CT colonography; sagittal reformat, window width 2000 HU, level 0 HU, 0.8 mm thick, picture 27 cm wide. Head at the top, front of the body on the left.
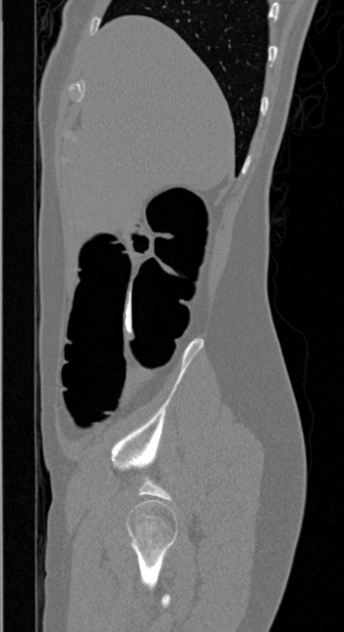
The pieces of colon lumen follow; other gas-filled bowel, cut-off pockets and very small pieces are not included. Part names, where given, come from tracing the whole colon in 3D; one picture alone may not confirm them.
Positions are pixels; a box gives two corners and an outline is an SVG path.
Position: prone, as the fluid layers on the anterior side.
The plane lies 11 cm right of the midline. 2 separate pieces of colon lumen.
1. Transverse colon: x1=62 y1=234 x2=130 y2=426; 4.6 cm wide; filled with gas.
2. Hepatic flexure running into the ascending colon: outline M172 188L186 189L201 200L207 219L206 237L192 282L193 294L189 299H178L188 310L187 325L173 339L175 345L169 359L151 368L142 365L133 353L130 342L135 333L125 327V306L141 265L150 258L169 275L184 277L155 253L156 238L170 240L175 236L155 232L146 214L149 203Z; 4.3 cm wide; a little fluid, tagged bright, near 910 HU, up to 7 mm deep, fluid at x1=124 y1=292 x2=132 y2=331.